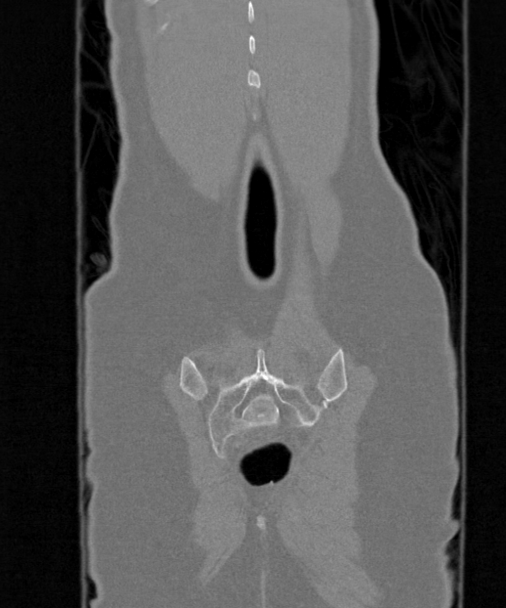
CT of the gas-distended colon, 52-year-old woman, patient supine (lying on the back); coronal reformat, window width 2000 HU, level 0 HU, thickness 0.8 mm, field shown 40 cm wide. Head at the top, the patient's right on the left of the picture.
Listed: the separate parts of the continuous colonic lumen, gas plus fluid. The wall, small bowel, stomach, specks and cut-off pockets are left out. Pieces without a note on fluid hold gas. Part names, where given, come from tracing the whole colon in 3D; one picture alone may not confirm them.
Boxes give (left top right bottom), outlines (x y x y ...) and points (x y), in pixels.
The open lumen of the colon shows in one place.
1. Upper rectum or lowest sigmoid colon, near the midline: (242 444 289 484); 2.6 cm wide.